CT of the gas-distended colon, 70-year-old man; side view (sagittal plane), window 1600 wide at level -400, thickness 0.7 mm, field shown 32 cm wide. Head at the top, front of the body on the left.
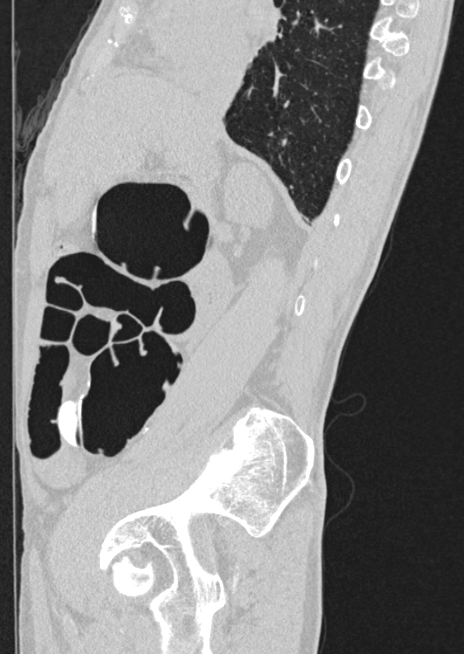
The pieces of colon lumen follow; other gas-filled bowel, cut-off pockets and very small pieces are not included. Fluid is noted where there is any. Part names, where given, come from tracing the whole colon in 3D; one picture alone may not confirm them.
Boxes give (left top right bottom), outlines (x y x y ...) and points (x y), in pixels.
Position: prone (lying on the front), as the fluid layers on the front side.
The plane lies 5 cm right of the midline. The open lumen of the colon shows in 2 places.
1. Cecum near the ascending colon: outline (151 331 181 358 181 362 176 362 179 370 173 382 165 378 161 385 163 399 113 455 105 454 101 447 91 452 84 446 81 416 76 418 74 428 78 441 71 444 59 426 62 405 82 401 87 396 91 365 103 351 108 349 114 367 120 363 114 344 137 340 139 355 146 356 142 336); 4.4 cm wide; 10% of it is fluid, tagged (770 HU), up to 16 mm deep, fluid at (59 402 82 444).
2. Transverse colon running into the hepatic flexure: (92 183 208 279); 5.6 cm wide; a little fluid, contrast-tagged, about 260 HU, up to 4 mm deep, fluid at (92 209 97 240).